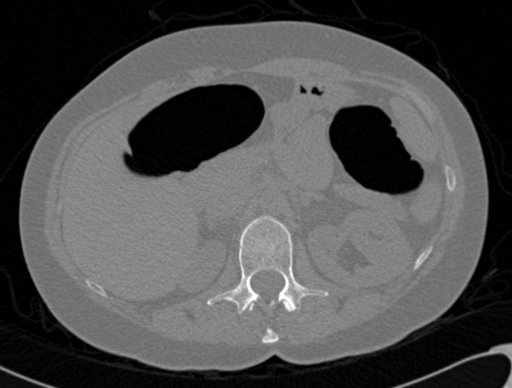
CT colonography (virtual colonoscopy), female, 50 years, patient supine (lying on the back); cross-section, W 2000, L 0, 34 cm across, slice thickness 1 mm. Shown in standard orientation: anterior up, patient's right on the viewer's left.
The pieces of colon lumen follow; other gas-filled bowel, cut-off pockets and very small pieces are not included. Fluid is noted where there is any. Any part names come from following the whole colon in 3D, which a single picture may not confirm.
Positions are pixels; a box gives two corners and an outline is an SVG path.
The slice lies about 13 cm above the iliac crests. 2 separate pieces of colon lumen.
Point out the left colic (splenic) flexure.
On the patient's left, x1=329 y1=106 x2=422 y2=193, 4.0 cm wide.
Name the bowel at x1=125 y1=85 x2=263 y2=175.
Transverse colon running into the hepatic flexure, 4.7 cm wide.